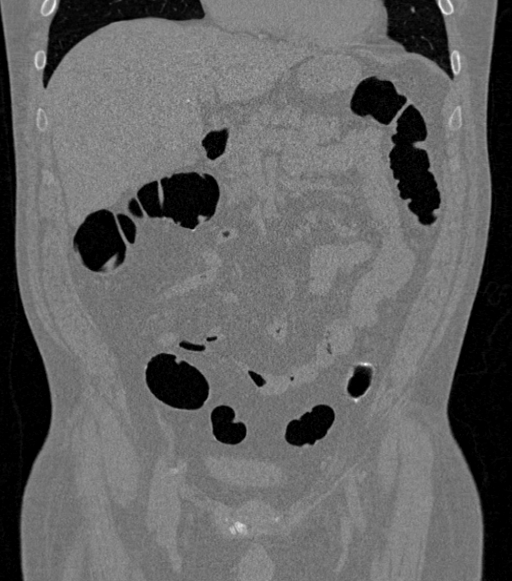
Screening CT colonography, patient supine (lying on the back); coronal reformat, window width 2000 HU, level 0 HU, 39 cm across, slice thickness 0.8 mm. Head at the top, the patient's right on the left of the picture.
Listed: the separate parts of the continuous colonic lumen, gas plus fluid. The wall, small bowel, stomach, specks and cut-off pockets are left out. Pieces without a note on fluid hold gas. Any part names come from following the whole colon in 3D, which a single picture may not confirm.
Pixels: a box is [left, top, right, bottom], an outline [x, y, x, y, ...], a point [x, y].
Colon lumen: 10 pieces.
Ascending colon, on the patient's right, at [74, 210, 125, 270]: 3.2 cm wide. Ascending colon near the right colic (hepatic) flexure, on the patient's right, at outline [119, 214, 127, 216, 133, 224, 133, 242, 130, 242, 127, 239, 118, 219]: 0.9 cm wide. Right colic (hepatic) flexure, on the patient's right, at [129, 200, 141, 215]: 0.6 cm wide. Right colic (hepatic) flexure, on the patient's right, at outline [193, 172, 202, 179, 205, 178, 204, 174, 210, 175, 217, 185, 218, 197, 210, 216, 198, 213, 197, 223, 190, 228, 182, 226, 178, 220, 174, 221, 171, 216, 148, 214, 139, 199, 138, 192, 141, 188, 156, 182, 157, 201, 162, 209, 165, 198, 161, 180, 170, 179, 174, 174]: 3.3 cm wide. Sigmoid colon, on the patient's right, at [146, 354, 208, 409]: 3.3 cm wide. Sigmoid colon, near the midline, at [211, 406, 245, 443]: 1.6 cm wide. Sigmoid colon, on the patient's left, at [286, 406, 333, 444]: 2.0 cm wide. Sigmoid-descending junction, on the patient's left, at outline [360, 362, 367, 362, 368, 364, 370, 364, 373, 370, 370, 376, 370, 381, 366, 393, 358, 396, 355, 399, 349, 394, 347, 388, 349, 385, 349, 379, 352, 377, 355, 367]: 1.5 cm wide, gas-filled; some tagged residue lies along the wall. Left colic (splenic) flexure, on the patient's left, at outline [373, 77, 378, 81, 390, 82, 395, 93, 405, 98, 403, 104, 388, 123, 379, 121, 371, 114, 359, 115, 351, 107, 351, 101, 359, 84]: 2.7 cm wide. Descending colon near the left colic (splenic) flexure, on the patient's left, at outline [410, 105, 418, 111, 425, 128, 424, 139, 415, 140, 411, 145, 414, 149, 425, 151, 428, 162, 426, 170, 432, 175, 438, 192, 438, 206, 430, 212, 434, 219, 430, 223, 422, 223, 409, 207, 411, 198, 401, 197, 398, 186, 400, 180, 394, 177, 391, 167, 390, 153, 396, 145, 392, 137, 398, 132, 398, 119]: 2.6 cm wide.